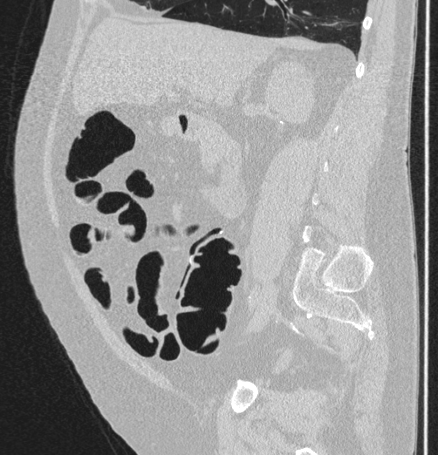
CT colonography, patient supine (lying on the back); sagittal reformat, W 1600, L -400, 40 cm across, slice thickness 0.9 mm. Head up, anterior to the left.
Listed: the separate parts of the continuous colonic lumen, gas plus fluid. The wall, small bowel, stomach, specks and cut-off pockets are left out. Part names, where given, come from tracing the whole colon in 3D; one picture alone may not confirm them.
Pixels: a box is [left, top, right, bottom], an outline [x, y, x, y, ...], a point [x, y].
The plane lies 5 cm right of the midline. 2 separate pieces of colon lumen.
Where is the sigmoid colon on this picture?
Outline [221, 238, 231, 245, 227, 253, 237, 256, 239, 263, 236, 267, 240, 274, 236, 284, 231, 283, 226, 288, 230, 292, 230, 301, 220, 312, 225, 317, 224, 328, 217, 326, 200, 347, 216, 341, 217, 344, 211, 351, 203, 353, 189, 349, 182, 342, 177, 316, 201, 309, 191, 304, 182, 305, 181, 301, 191, 273, 201, 266, 194, 260, 195, 256, 203, 254, 200, 248], 3.6 cm wide, no fluid.
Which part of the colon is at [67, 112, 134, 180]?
Transverse colon, 3.9 cm wide, no fluid.